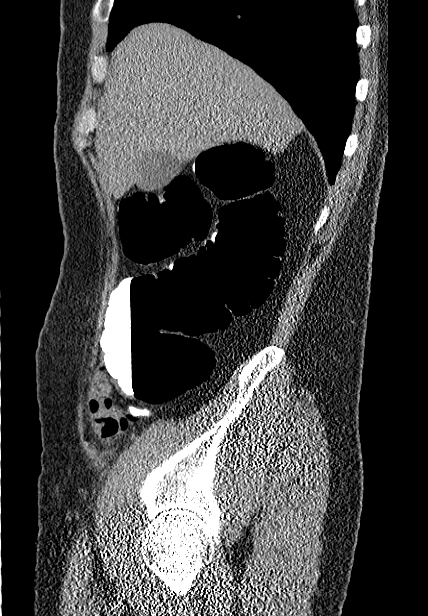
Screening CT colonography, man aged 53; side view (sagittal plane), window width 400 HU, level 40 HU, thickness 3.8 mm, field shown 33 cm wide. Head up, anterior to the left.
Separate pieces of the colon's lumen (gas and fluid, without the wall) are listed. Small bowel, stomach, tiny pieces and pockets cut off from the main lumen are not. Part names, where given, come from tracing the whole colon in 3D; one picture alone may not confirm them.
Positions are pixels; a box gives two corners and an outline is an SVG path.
Position: prone (face down), as the fluid layers on the anterior side.
The plane lies 10 cm right of the midline. Colon lumen: 3 pieces.
1. Loop of colon: outline M258 195L278 207L273 215L281 219L283 232L275 237L284 242L280 254H270L279 267L274 277L264 276L271 281L267 296L255 306L247 298L249 310L242 314L225 300L229 319L223 327L215 324L198 334L158 327L160 335L199 342L214 363L204 379L166 399L128 394L108 370L101 344L112 291L129 277L158 280L176 261L199 257L203 247L208 253V242L216 245L222 231L217 226L222 208L258 202Z; 5.1 cm wide; 15% of it is fluid, tagged bright, near 1220 HU, up to 26 mm deep, fluid at x1=101 y1=277 x2=134 y2=394.
2. Loop of colon: outline M181 177L193 183L195 192L209 207L205 235L199 239L189 236L185 244L177 245L176 252L160 259L135 261L125 252L121 203L126 199L134 203V195L141 193L146 204L153 195L162 206L168 201L165 194L172 193L168 188Z; 4.3 cm wide; filled with gas.
3. Loop of colon: x1=196 y1=144 x2=272 y2=198; 4.0 cm wide; filled with gas.